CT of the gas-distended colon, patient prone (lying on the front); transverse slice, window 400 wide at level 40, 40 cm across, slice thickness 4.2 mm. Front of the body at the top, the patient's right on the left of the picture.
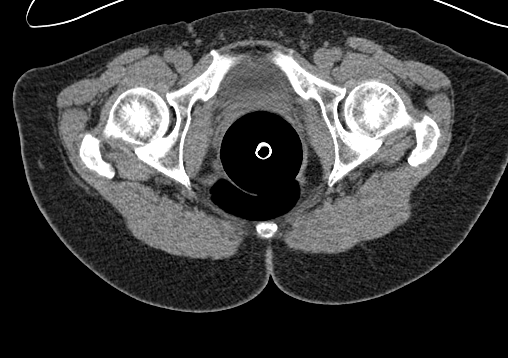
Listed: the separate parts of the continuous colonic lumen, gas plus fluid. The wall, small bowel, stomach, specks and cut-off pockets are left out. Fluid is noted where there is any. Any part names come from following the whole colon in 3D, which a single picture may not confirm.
Positions are pixels; a box gives two corners and an outline is an SVG path.
The slice lies about 15 cm below the iliac crests. The open lumen of the colon shows in one place.
| Part | Side | Place | Width | Content |
| --- | --- | --- | --- | --- |
| rectum | across the midline | x1=214 y1=114 x2=301 y2=218 (less an island that is not lumen, at outline M262 139L266 140L272 146L273 149L272 155L267 160L264 161L257 159L253 153L257 142Z) | 3.1 cm | gas, with bright residue at its wall |